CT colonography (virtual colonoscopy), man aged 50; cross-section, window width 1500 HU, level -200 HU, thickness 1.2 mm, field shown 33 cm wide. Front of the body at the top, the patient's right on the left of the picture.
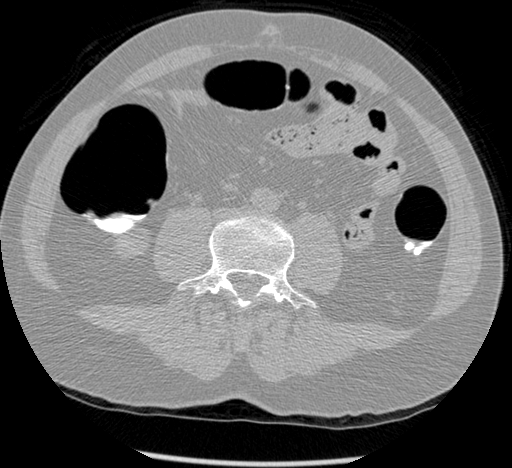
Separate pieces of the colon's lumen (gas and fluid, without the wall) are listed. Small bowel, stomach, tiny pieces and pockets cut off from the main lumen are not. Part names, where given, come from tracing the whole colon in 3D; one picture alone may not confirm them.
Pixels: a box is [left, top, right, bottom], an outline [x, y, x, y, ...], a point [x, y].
The fluid lies against the back wall of the bowel, so the patient is supine.
Height: about 1 cm above the iliac crests. Colon lumen: 4 pieces.
1. Cecum, on the patient's right: [61, 105, 166, 235]; 5.4 cm wide; fluid fills about 10%, contrast-tagged, about 1160 HU, up to 15 mm deep, fluid at [92, 213, 144, 235].
2. Transverse colon, near the midline: [205, 61, 285, 109]; 3.0 cm wide; gas-filled, no fluid.
3. Transverse colon, on the patient's left: [289, 69, 309, 100]; 1.2 cm wide; gas-filled, no fluid.
4. Descending colon, on the patient's left: [395, 186, 445, 253]; 3.0 cm wide; 10% of it is fluid, tagged bright, near 700 HU, up to 10 mm deep, fluid at [406, 238, 431, 253].